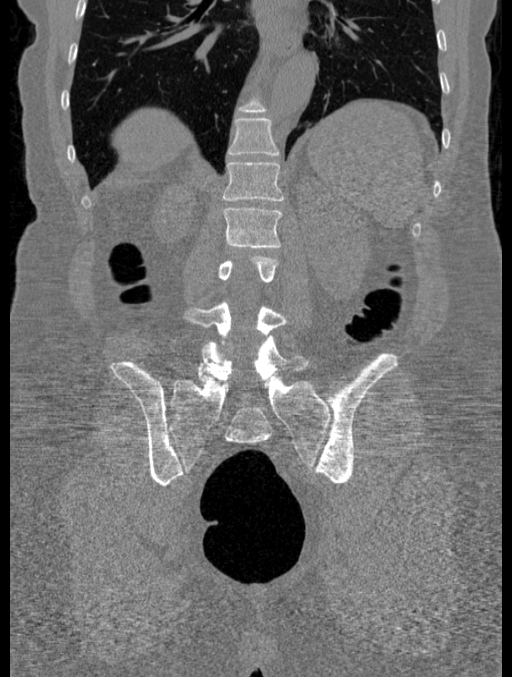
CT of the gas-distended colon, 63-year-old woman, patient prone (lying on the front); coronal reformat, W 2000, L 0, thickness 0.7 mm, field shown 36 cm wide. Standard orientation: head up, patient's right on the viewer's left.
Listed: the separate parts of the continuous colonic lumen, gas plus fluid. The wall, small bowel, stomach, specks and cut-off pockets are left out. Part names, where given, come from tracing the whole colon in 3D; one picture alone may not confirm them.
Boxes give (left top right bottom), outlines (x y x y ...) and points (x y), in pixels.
4 separate pieces of colon lumen.
| Part | Side | Place | Width | Content |
| --- | --- | --- | --- | --- |
| right colic (hepatic) flexure | on the patient's right | (109 244 144 283) | 2.0 cm | filled with gas |
| ascending colon near the right colic (hepatic) flexure | on the patient's right | (121 286 149 302) | 1.1 cm | gas only |
| rectum near the sigmoid colon | across the midline | (201 450 304 583) | 6.0 cm | filled with gas |
| descending colon | on the patient's left | outline (380 289 392 290 398 294 397 317 389 323 391 327 381 328 378 334 368 340 358 340 347 332 346 325 353 323 355 315 363 319 366 317 363 308 369 311 371 307 365 303 365 298 370 293) | 2.0 cm | gas only |